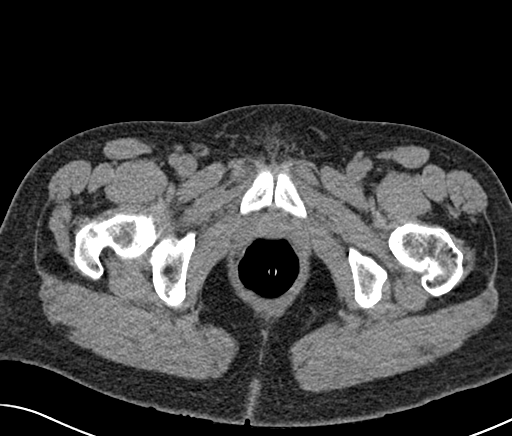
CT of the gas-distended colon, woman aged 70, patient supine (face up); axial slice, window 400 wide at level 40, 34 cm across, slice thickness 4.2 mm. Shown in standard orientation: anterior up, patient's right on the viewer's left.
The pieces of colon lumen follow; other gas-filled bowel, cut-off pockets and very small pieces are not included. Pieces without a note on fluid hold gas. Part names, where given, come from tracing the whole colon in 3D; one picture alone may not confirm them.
In pixels: boxes by their left, top, right and bottom edges, outlines as x,y pairs in turn, points as (x, y).
Height: about 16 cm below the iliac crests. Colon lumen: one piece.
1. Rectum, near the midline: (l=240, t=242, r=296, b=294); 3.2 cm wide.
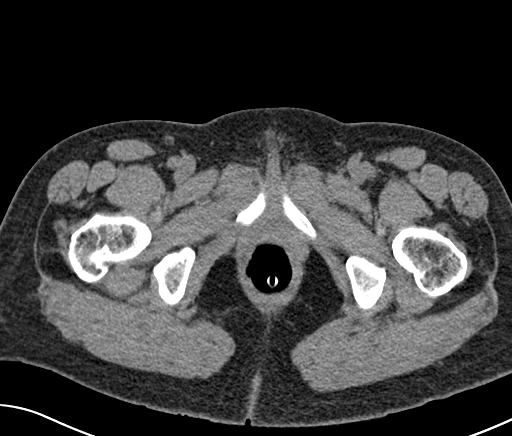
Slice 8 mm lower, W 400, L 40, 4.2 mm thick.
Colon lumen: one piece.
1. Rectum, near the midline: (l=250, t=248, r=289, b=287); 1.6 cm wide.
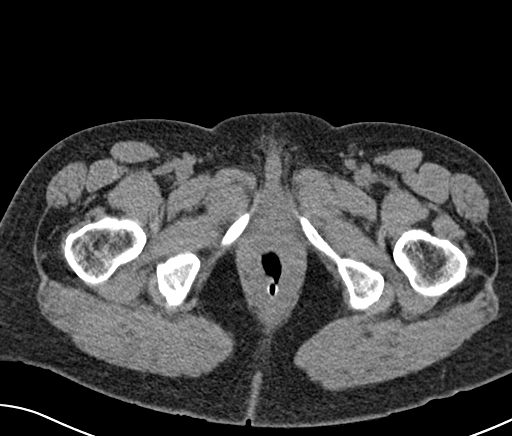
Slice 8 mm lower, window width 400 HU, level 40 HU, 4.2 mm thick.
The open lumen of the colon shows in one place.
1. Rectum: (l=264, t=256, r=279, b=281); 0.9 cm wide.